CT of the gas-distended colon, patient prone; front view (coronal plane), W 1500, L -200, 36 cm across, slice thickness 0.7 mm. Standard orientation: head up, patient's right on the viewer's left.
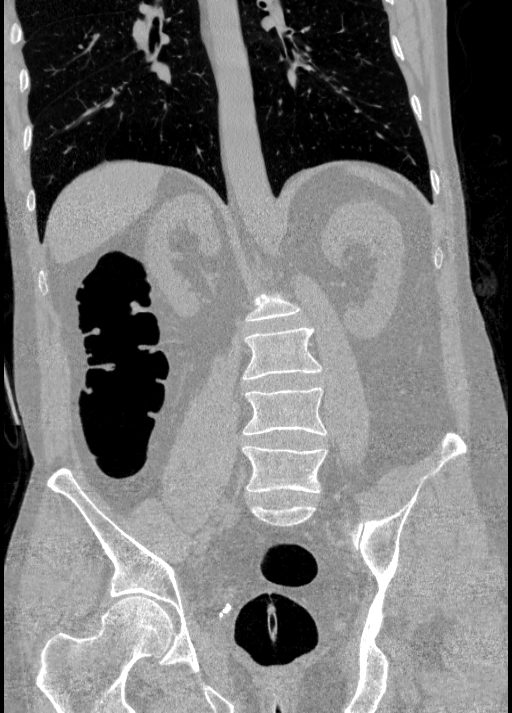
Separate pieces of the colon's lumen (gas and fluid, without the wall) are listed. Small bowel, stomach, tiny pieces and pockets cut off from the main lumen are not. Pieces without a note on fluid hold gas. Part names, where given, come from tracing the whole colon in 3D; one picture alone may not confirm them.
Pixels: a box is [left, top, right, bottom], an outline [x, y, x, y, ...], a point [x, y].
The open lumen of the colon shows in 3 places.
1. Right colic (hepatic) flexure running into the ascending colon, on the patient's right: [76, 252, 168, 477]; 4.6 cm wide.
2. Rectum: [235, 593, 317, 665]; 2.7 cm wide.
3. Rectosigmoid region, near the midline: [262, 544, 316, 586]; 2.8 cm wide.